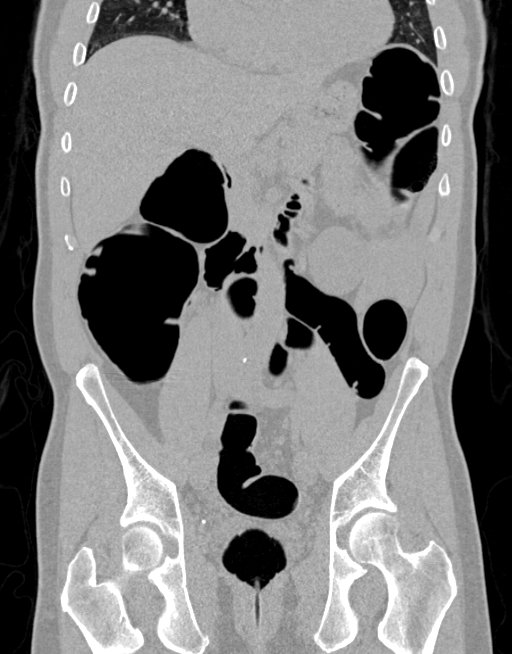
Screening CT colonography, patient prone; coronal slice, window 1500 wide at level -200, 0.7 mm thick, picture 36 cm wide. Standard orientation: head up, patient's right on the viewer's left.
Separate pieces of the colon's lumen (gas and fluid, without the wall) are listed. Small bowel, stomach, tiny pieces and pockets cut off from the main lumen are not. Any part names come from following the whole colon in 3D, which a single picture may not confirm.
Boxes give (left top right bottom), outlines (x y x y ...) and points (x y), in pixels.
The open lumen of the colon shows in 7 places.
1. Colonic loop, on the patient's right: (78 224 198 381); 6.4 cm wide; gas-filled, no fluid.
2. Colonic loop, on the patient's right: (140 149 227 242); 4.8 cm wide; filled with gas.
3. Colonic loop, near the midline: outline (229 414 249 415 255 419 254 435 245 451 253 456 260 471 245 479 240 487 245 489 272 475 291 482 296 489 292 509 282 517 267 518 242 512 220 493 218 466 224 447 221 437); 3.0 cm wide; filled with gas.
4. Rectum, near the midline: (223 530 285 587); 3.1 cm wide; filled with gas.
5. Colonic loop, on the patient's left: outline (395 48 415 53 433 69 439 95 430 93 426 98 437 102 438 112 429 123 396 138 393 147 376 162 367 157 363 148 369 152 373 149 358 137 355 121 360 111 379 121 383 117 364 106 363 81 373 76 373 60 383 51); 4.2 cm wide; filled with gas.
6. Colonic loop, on the patient's left: (363 300 406 358); 2.9 cm wide; filled with gas.
7. Colonic loop, on the patient's left: (392 127 437 191); 2.6 cm wide; filled with gas.